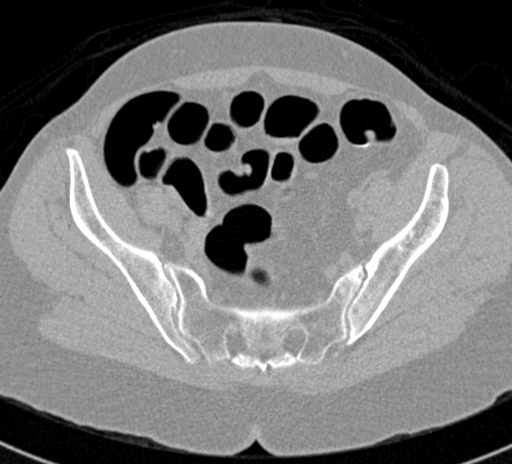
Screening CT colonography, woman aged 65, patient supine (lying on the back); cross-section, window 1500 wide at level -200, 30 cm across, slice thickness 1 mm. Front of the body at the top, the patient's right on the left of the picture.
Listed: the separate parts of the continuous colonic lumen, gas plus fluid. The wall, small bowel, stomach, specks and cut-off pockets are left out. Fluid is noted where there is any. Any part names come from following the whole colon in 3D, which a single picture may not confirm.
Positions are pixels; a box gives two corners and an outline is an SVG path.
Level: about 7 cm below the top of the iliac crests. The open lumen of the colon shows in 2 places.
Sigmoid colon near the rectum, near the midline, at outline M244 205L257 206L269 215V234L262 240L246 241L242 245L246 256L244 266L239 271H232L211 260L205 248L206 239L215 227L223 224L225 216L231 210Z: 2.2 cm wide. Sigmoid colon, on the patient's left, at x1=341 y1=100 x2=394 y2=143: 1.9 cm wide.
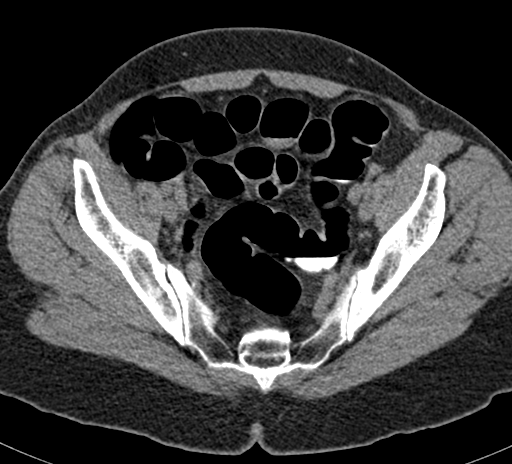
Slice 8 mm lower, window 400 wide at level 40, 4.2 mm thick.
Colon lumen: 3 pieces.
Sigmoid colon near the rectum, near the midline, at outline M245 205L264 207L272 216L284 215L295 224L300 241L312 233L324 244L328 241L330 215L342 216L336 230L345 243L336 248L337 256L330 265L318 268H306L289 260L285 253L253 241L244 232L239 235V240L249 248L251 260L266 257L294 279L297 292L286 307H266L229 288L203 256V244L211 227L230 211Z: 2.6 cm wide, fluid fills about 5%, tagged (710 HU), up to 9 mm deep, fluid at x1=287 y1=253 x2=337 y2=268. Sigmoid colon, on the patient's left, at x1=315 y1=183 x2=334 y2=199: 0.9 cm wide. Sigmoid colon, on the patient's left, at outline M359 102L375 109L386 120V125L373 142L356 133L345 135L348 142L366 148L368 152L359 157L361 165L355 175L333 177L321 173L319 168L332 156L338 144V132L334 124L335 112L341 106Z: 1.9 cm wide.
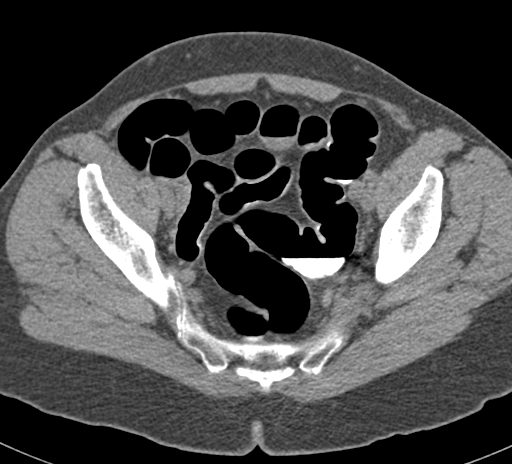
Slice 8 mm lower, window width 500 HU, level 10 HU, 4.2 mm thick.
3 separate pieces of colon lumen.
Upper rectum or lowest sigmoid colon, near the midline, at outline M225 226L246 243L249 254H262L302 282L306 309L292 327L272 326L266 304L225 287L210 271L207 245Z: 2.6 cm wide. Rectum near the sigmoid colon, near the midline, at x1=233 y1=312 x2=263 y2=333: 1.0 cm wide. Sigmoid colon, on the patient's left, at outline M349 106L359 108L372 119L376 132L364 139L373 145V150L363 158L365 166L356 176L325 174L320 179L341 190L332 202L334 206L346 204L353 210V242L334 272L308 276L285 262L282 255L259 245L246 233L240 219L252 213L281 216L296 226L299 237L307 228L321 246L327 244L321 230L323 223L305 207L303 161L309 154L331 151L336 142L332 119L338 110Z: 2.2 cm wide, fluid fills about 10%, contrast-tagged, about 820 HU, up to 14 mm deep, fluid at x1=283 y1=254 x2=345 y2=277.